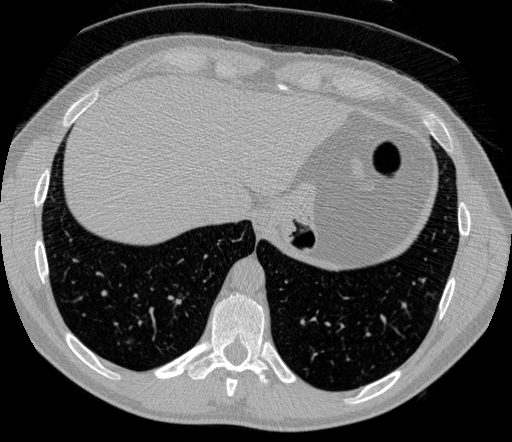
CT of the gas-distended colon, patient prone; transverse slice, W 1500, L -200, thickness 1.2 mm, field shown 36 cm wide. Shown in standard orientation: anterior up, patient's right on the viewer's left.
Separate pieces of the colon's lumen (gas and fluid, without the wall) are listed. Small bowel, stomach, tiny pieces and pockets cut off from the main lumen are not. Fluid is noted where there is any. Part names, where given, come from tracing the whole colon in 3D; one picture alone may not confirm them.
Boxes give (left top right bottom), outlines (x y x y ...) and points (x y), in pixels.
Level: about 19 cm above the top of the iliac crests. One piece of colon lumen.
1. Splenic flexure, on the patient's left: (374 143 399 173); 1.8 cm wide.